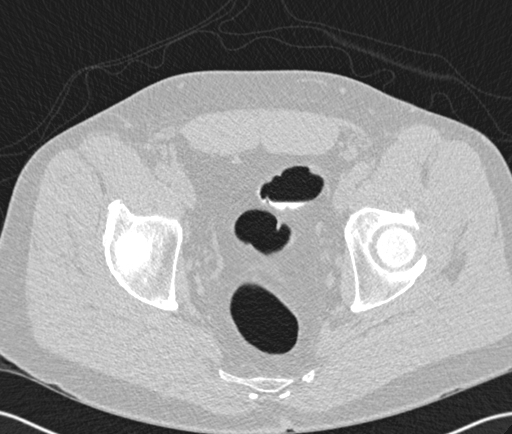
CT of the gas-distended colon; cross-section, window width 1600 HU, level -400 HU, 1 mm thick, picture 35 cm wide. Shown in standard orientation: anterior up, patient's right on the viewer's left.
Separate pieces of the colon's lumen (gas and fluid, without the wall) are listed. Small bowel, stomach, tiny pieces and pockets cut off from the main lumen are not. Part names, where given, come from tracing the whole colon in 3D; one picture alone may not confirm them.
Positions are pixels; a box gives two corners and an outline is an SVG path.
The fluid lies against the posterior wall of the bowel, so the patient is supine (face up).
Height: about 14 cm below the top of the iliac crests. 3 separate pieces of colon lumen.
1. Rectum, near the midline: x1=231 y1=286 x2=297 y2=352; 3.4 cm wide; no fluid.
2. Sigmoid colon, near the midline: x1=235 y1=210 x2=289 y2=252; 2.3 cm wide; filled with gas.
3. Sigmoid colon, on the patient's left: x1=261 y1=167 x2=322 y2=209; 2.6 cm wide; about 15% fluid, tagged (480 HU), up to 8 mm deep, fluid at x1=264 y1=198 x2=308 y2=209.